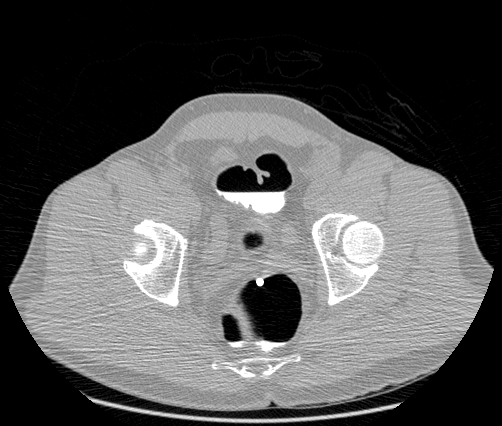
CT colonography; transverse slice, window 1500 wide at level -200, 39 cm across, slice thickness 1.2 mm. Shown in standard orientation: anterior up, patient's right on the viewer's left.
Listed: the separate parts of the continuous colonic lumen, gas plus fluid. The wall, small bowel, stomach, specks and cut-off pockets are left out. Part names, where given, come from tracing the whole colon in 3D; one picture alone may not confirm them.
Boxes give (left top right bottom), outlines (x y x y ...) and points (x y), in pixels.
Position: supine, as the fluid layers on the posterior side.
The slice lies about 12 cm below the top of the iliac crests. Colon lumen: 4 pieces.
Sigmoid colon, near the midline, at outline (267 154 276 155 290 175 290 184 284 189 283 205 279 210 260 213 219 194 219 176 236 166 240 166 243 171 250 169 255 174 256 182 262 185 263 176 269 178 271 174 268 170 261 169 256 161): 2.6 cm wide, about 40% fluid, contrast-tagged, about 930 HU, up to 20 mm deep, fluid at (218 189 284 213). Rectosigmoid region, near the midline, at outline (228 315 230 315 230 317 235 322 234 323 237 326 236 330 239 331 237 332 240 337 237 338 240 342 243 342 239 346 233 346 229 344 228 340 225 337 225 334 227 333 224 331 225 327 223 324 223 320 224 316): 1.1 cm wide, about 20% fluid, contrast-tagged, about 680 HU, up to 5 mm deep, fluid at (228 340 243 346). Rectum, near the midline, at (242 274 301 350): 3.6 cm wide, 10% of it is fluid, contrast-tagged, about 760 HU, up to 9 mm deep, fluid at (255 339 287 350). Sigmoid colon near the rectum, near the midline, at (246 235 260 246): 0.6 cm wide, gas-filled, no fluid.